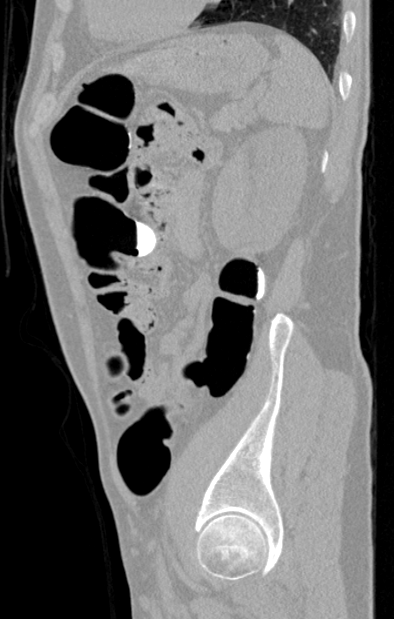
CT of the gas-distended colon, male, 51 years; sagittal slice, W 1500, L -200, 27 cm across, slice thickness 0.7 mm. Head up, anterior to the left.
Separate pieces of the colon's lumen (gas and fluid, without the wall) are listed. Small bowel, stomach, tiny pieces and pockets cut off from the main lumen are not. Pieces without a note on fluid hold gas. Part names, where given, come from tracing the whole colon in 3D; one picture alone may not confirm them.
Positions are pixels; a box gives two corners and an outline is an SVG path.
Position: supine (lying on the back), as the fluid layers on the posterior side.
The plane lies 8 cm left of the midline. Colon lumen: 7 pieces.
1. Transverse colon: x1=51 y1=106 x2=128 y2=169; 3.6 cm wide.
2. Transverse colon: x1=74 y1=197 x2=155 y2=268; 3.4 cm wide; fluid fills about 15%, contrast-tagged, about 980 HU, up to 14 mm deep, fluid at x1=135 y1=222 x2=155 y2=255.
3. Splenic flexure running into the transverse colon: x1=79 y1=75 x2=133 y2=116; 2.6 cm wide.
4. Sigmoid colon: x1=109 y1=358 x2=120 y2=373; 0.7 cm wide.
5. Sigmoid colon: x1=117 y1=409 x2=171 y2=495; 3.4 cm wide.
6. Junction of the sigmoid and descending colon: outline M217 297L253 308L251 341L242 373L224 394L214 396L207 384L197 385L185 375V370L192 363H202L208 356V337L214 326L213 304Z; 2.9 cm wide.
7. Descending colon: x1=219 y1=260 x2=264 y2=299; 2.4 cm wide; about 15% fluid, tagged (890 HU), up to 8 mm deep, fluid at x1=254 y1=268 x2=264 y2=299.